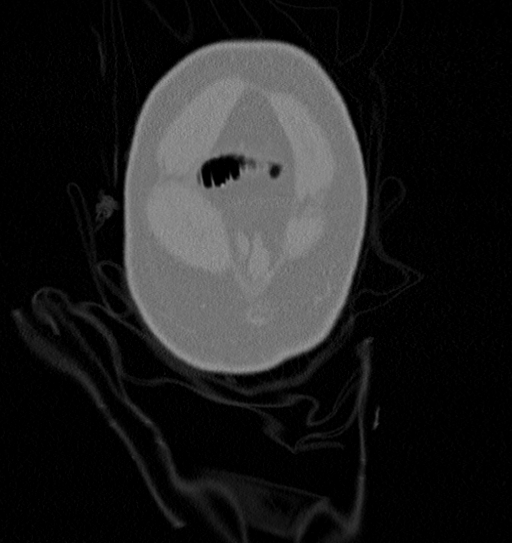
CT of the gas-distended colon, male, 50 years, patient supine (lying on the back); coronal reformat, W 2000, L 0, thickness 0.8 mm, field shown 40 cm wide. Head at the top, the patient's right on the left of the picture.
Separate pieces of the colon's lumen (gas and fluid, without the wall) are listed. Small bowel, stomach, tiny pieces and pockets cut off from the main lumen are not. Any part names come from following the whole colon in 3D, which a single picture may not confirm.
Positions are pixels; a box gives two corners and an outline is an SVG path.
The open lumen of the colon shows in one place.
| Part | Side | Place | Width | Content |
| --- | --- | --- | --- | --- |
| transverse colon | near the midline | x1=202 y1=157 x2=242 y2=185 | 1.5 cm | no fluid |